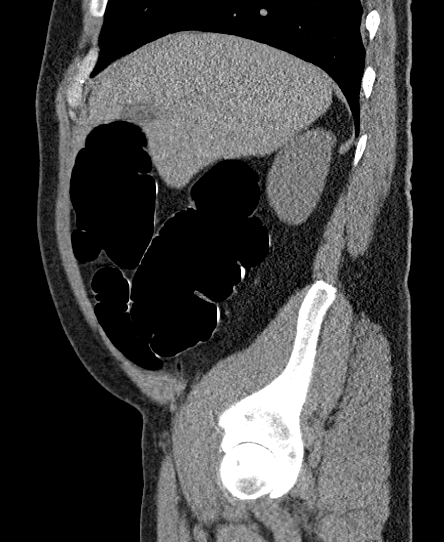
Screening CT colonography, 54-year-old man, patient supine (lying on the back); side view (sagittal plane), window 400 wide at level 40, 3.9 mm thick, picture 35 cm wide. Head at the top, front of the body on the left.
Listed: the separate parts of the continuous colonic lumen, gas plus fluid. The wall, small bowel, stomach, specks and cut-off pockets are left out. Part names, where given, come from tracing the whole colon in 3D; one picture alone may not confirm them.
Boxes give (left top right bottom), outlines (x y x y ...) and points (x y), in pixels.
The plane lies 9 cm right of the midline. 2 separate pieces of colon lumen.
| Part | Place | Width | Content |
| --- | --- | --- | --- |
| transverse colon running into the hepatic flexure | (71 123 154 267) | 5.7 cm | no fluid |
| stretch from the ascending colon to the cecum | outline (227 161 241 163 255 175 243 179 256 185 258 192 257 201 245 218 258 221 264 228 266 251 254 264 246 266 239 258 235 260 243 268 243 276 221 299 193 289 194 296 214 305 213 328 206 338 171 355 161 355 151 343 156 332 151 331 145 340 134 322 132 309 136 301 132 295 136 275 155 239 164 238 161 231 170 219 190 209 201 211 199 200 193 197 194 186) | 5.9 cm | a little fluid, tagged bright, near 670 HU, up to 4 mm deep, fluid at (239 267 243 278) |